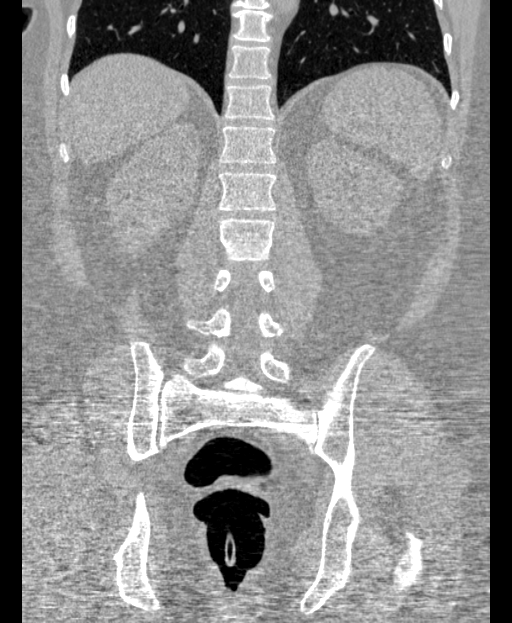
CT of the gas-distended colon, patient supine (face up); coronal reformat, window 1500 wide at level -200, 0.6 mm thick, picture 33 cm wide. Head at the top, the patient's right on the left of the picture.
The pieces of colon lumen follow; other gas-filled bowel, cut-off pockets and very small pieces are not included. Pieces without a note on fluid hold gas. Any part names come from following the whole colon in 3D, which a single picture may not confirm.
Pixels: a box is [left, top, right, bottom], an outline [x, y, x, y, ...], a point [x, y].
2 separate pieces of colon lumen.
1. Colon, near the midline: outline [216, 438, 242, 440, 260, 450, 269, 460, 270, 468, 261, 474, 258, 471, 246, 475, 224, 473, 206, 485, 195, 486, 189, 483, 185, 478, 187, 464, 206, 444, 214, 443, 209, 442, 210, 440]; 2.4 cm wide.
2. Rectum, near the midline: outline [224, 490, 247, 493, 268, 506, 268, 516, 256, 513, 264, 528, 263, 549, 258, 553, 260, 558, 255, 565, 243, 569, 240, 581, 228, 582, 237, 584, 235, 590, 226, 585, 221, 565, 211, 555, 208, 523, 194, 513, 197, 502]; 3.6 cm wide.